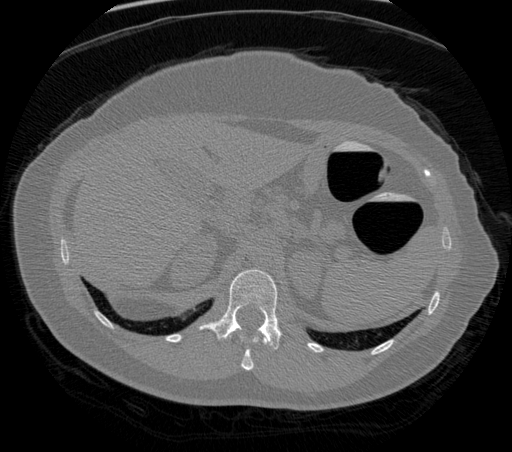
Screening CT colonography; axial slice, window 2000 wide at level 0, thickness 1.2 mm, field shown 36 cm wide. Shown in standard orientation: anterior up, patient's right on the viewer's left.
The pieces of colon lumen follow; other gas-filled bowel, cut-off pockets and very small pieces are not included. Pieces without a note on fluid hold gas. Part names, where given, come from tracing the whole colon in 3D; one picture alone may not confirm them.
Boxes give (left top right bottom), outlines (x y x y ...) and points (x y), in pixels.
The fluid lies against the anterior wall of the bowel, so the patient is prone (face down).
Level: about 12 cm above the top of the iliac crests. The open lumen of the colon shows in 2 places.
1. Transverse colon, on the patient's left: (328 141 382 201); 3.6 cm wide; 15% of it is fluid, tagged bright, near 350 HU, up to 10 mm deep, fluid at (330 141 375 154).
2. Descending colon near the splenic flexure, on the patient's left: (353 193 422 253); 3.8 cm wide; about 10% fluid, contrast-tagged, about 330 HU, up to 7 mm deep, fluid at (372 193 415 202).